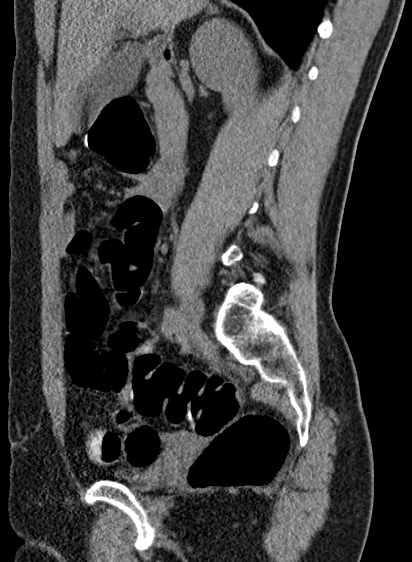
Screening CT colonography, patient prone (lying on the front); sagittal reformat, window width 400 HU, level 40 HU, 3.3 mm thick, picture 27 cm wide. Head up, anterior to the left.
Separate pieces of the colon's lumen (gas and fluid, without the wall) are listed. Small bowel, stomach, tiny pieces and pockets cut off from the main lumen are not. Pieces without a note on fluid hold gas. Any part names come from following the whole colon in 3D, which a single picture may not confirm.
Pixels: a box is [left, top, right, bottom], an outline [x, y, x, y, ...], a point [x, y].
The plane lies 4 cm right of the midline. 5 separate pieces of colon lumen.
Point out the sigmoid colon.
Outline [150, 355, 155, 356, 157, 360, 142, 373, 140, 379, 151, 381, 162, 366, 169, 364, 181, 372, 180, 379, 174, 387, 176, 397, 185, 392, 191, 373, 198, 373, 203, 378, 194, 396, 185, 401, 180, 419, 172, 420, 168, 415, 171, 402, 169, 396, 161, 398, 159, 409, 152, 414, 143, 413, 136, 402, 135, 369, 141, 358], 1.7 cm wide; outline [214, 377, 220, 380, 210, 391, 215, 394, 221, 392, 227, 384, 232, 386, 232, 397, 237, 405, 236, 410, 233, 415, 213, 432, 201, 433, 197, 430, 197, 427, 203, 419, 205, 409, 202, 405, 198, 405, 192, 411, 192, 406, 194, 399, 204, 396, 211, 378], 1.9 cm wide.
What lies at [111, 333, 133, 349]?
Cecum, 0.9 cm wide.
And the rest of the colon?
Transverse colon, outline [122, 99, 135, 102, 153, 144, 152, 150, 143, 158, 144, 166, 138, 171, 124, 171, 115, 166, 104, 153, 85, 144, 85, 136, 90, 133, 104, 109], 3.4 cm wide.
Rectum, [191, 417, 286, 484], 4.0 cm wide.